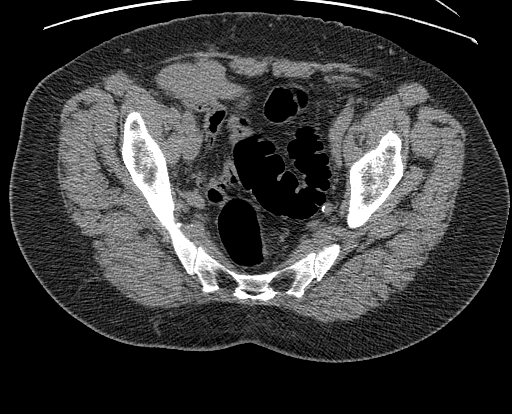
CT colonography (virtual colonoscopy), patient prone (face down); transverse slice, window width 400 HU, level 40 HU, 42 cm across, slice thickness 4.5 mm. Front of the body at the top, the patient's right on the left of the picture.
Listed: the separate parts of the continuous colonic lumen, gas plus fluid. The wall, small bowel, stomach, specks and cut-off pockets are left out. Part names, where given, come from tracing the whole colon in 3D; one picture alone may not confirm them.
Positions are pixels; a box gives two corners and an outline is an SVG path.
The slice lies about 11 cm below the top of the iliac crests. 3 separate pieces of colon lumen.
Upper rectum or lowest sigmoid colon, near the midline, at x1=219 y1=201 x2=260 y2=262: 3.0 cm wide, no fluid. Sigmoid colon, on the patient's left, at outline M306 131L320 144L311 154H324L327 159L323 165L329 173L325 177L327 187L312 185L324 199L320 203L315 200L312 203L316 209L307 216L275 212L262 204L252 186L244 185L236 165V148L249 140L256 144L270 143L273 150L263 157L278 156L283 164L275 181L279 183L290 173L297 184L292 192L297 195L310 185L308 174L295 163L297 158L291 156L289 147Z: 2.6 cm wide, gas-filled, no fluid. Sigmoid colon, near the midline, at x1=266 y1=90 x2=295 y2=120: 1.9 cm wide, no fluid.